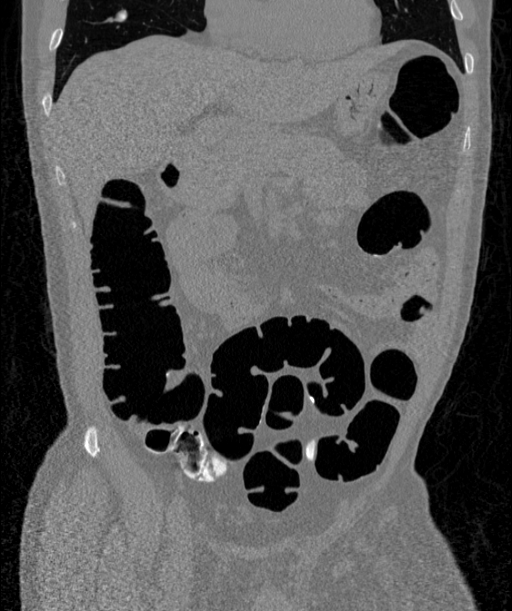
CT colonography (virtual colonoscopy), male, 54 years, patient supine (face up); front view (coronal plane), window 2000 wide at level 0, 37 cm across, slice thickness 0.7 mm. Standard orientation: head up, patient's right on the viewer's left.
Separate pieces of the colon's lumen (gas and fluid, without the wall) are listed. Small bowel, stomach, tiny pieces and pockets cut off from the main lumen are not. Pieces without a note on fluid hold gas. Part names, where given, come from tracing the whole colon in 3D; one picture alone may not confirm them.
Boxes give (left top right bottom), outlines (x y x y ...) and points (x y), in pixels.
The open lumen of the colon shows in 10 places.
1. Stretch from the ascending colon to the cecum, on the patient's right: outline (121 179 139 189 143 215 150 220 142 234 154 231 150 241 160 244 168 269 167 291 149 298 174 307 179 319 184 364 165 371 162 392 188 375 198 376 203 386 197 414 184 421 140 421 136 413 122 419 112 406 126 396 110 400 103 387 104 369 121 365 105 364 104 337 117 332 103 331 100 311 114 304 98 302 96 294 111 288 94 284 93 274 101 269 91 266 91 237 99 204 137 207 103 196 109 181); 4.8 cm wide; almost all gas.
2. Sigmoid colon, across the midline: outline (295 316 307 323 324 321 356 347 364 389 350 409 339 404 340 414 320 410 308 384 318 384 324 398 329 394 326 384 335 377 324 379 320 366 330 346 310 366 286 358 274 371 253 364 249 373 266 378 266 395 255 427 236 428 239 435 252 435 250 449 228 458 214 448 204 425 209 396 223 396 212 385 213 354 244 329 255 327 262 338 263 323 284 317 290 327); 3.1 cm wide; gas-filled; some tagged residue lies along the wall.
3. Sigmoid colon, near the midline: (244 452 298 510); 2.3 cm wide.
4. Sigmoid colon, near the midline: (266 375 303 429); 2.3 cm wide.
5. Sigmoid colon, near the midline: (276 441 301 463); 1.3 cm wide.
6. Sigmoid colon, on the patient's left: outline (372 401 392 406 399 416 381 461 372 471 351 480 344 480 338 472 337 479 325 478 315 465 319 441 323 437 337 436 336 444 343 441 348 450 355 453 359 444 346 436 348 427); 2.9 cm wide; gas, with bright residue at its wall.
7. Descending colon, on the patient's left: (357 191 429 254); 3.6 cm wide.
8. Junction of the sigmoid and descending colon, on the patient's left: (371 349 416 399); 3.1 cm wide.
9. Transverse colon near the left colic (splenic) flexure, on the patient's left: outline (385 114 388 114 404 133 409 136 404 143 400 141 398 144 392 146 381 144 379 139 378 128 383 124 382 116); 1.7 cm wide; almost all gas.
10. Left colic (splenic) flexure, on the patient's left: (390 56 458 137); 4.3 cm wide.